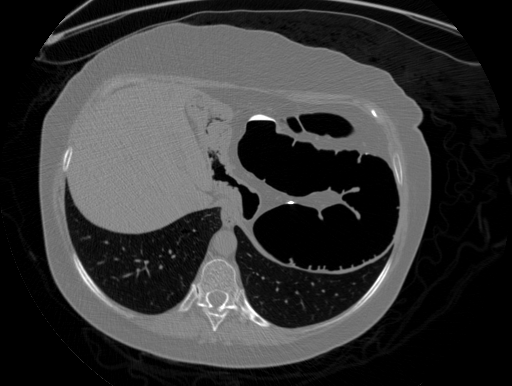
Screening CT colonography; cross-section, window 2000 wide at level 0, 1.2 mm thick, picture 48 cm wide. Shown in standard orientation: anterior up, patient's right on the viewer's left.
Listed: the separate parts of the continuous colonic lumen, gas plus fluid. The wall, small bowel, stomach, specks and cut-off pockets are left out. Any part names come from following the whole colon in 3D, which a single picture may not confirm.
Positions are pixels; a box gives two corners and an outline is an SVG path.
Patient prone: fluid settles along the front wall.
The slice lies about 21 cm above the iliac crests. 3 separate pieces of colon lumen.
| Part | Side | Place | Width | Content |
| --- | --- | --- | --- | --- |
| colon | on the patient's left | outline M253 115L272 118L274 131L292 138V147L309 143L335 155L356 151L358 164L363 155L386 163L398 210L392 238L381 252L331 270L325 264L301 267L292 257L284 262L263 247L253 227L264 213L297 204L315 209L322 221L324 209L340 204L359 220L361 214L342 197L360 187L338 192L329 185L293 195L259 178L238 155Z | 5.0 cm | under 5% fluid, contrast-tagged, about 1040 HU, up to 7 mm deep, fluid at x1=248 y1=115 x2=272 y2=121 |
| colon | on the patient's left | x1=287 y1=118 x2=301 y2=131 | 0.9 cm | gas only |
| colon | on the patient's left | x1=300 y1=113 x2=351 y2=136 | 1.9 cm | filled with gas |